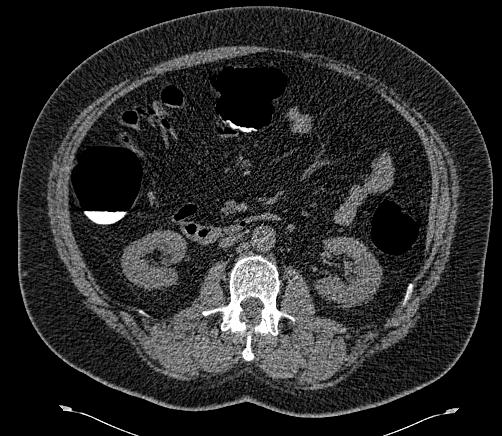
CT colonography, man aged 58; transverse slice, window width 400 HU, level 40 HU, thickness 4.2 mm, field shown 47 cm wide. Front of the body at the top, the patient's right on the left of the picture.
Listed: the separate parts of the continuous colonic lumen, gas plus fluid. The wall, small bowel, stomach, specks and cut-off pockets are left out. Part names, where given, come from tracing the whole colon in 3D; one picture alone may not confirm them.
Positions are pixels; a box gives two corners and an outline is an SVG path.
Patient supine (face up): fluid settles along the posterior wall.
Height: about 8 cm above the iliac crests. Colon lumen: 4 pieces.
1. Ascending colon, on the patient's right: x1=73 y1=148 x2=140 y2=223; 4.7 cm wide; 10% of it is fluid, tagged (570 HU), up to 14 mm deep, fluid at x1=85 y1=209 x2=124 y2=223.
2. Transverse colon, near the midline: x1=217 y1=68 x2=283 y2=130; 4.2 cm wide; a little fluid, tagged (290 HU), up to 8 mm deep, fluid at x1=234 y1=123 x2=254 y2=130.
3. Descending colon, on the patient's left: x1=372 y1=217 x2=417 y2=253; 3.1 cm wide; filled with gas.
4. Descending colon, on the patient's left: outline M386 204H392L396 206L397 210L377 220H374L377 210Z; 1.0 cm wide; gas-filled, no fluid.